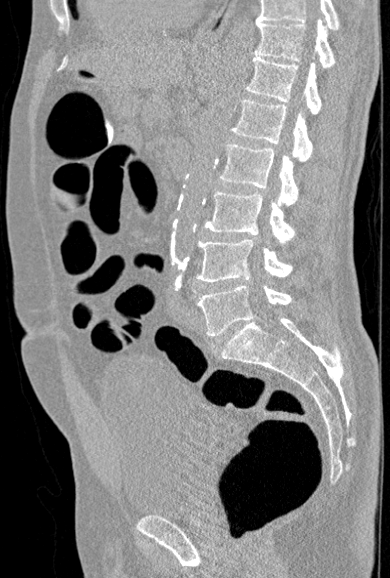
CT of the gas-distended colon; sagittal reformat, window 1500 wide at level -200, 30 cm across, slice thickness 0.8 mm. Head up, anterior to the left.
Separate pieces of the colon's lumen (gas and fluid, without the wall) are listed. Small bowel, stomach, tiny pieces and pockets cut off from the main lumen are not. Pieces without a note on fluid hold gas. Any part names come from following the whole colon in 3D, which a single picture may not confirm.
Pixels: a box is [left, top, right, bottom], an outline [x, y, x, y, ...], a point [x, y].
Patient supine (face up): fluid settles along the back wall.
The plane lies in the midline. 7 separate pieces of colon lumen.
| Part | Place | Width | Content |
| --- | --- | --- | --- |
| transverse colon | [47, 93, 112, 157] | 4.5 cm | 5% of it is fluid, tagged bright, near 790 HU, up to 7 mm deep, fluid at [104, 120, 112, 141] |
| sigmoid colon | [54, 163, 88, 195] | 2.3 cm | gas |
| sigmoid colon | [61, 221, 95, 274] | 2.6 cm | gas |
| sigmoid colon | outline [167, 326, 177, 329, 181, 336, 189, 339, 200, 350, 206, 362, 206, 367, 195, 381, 190, 380, 181, 373, 165, 350, 157, 345, 155, 340, 156, 333, 160, 328] | 2.2 cm | gas |
| sigmoid colon near the rectum | [203, 370, 263, 407] | 2.5 cm | gas |
| rectum near the sigmoid colon | [219, 420, 320, 537] | 6.1 cm | gas |
| upper rectum or lowest sigmoid colon | outline [277, 390, 284, 391, 285, 393, 293, 397, 299, 403, 303, 413, 298, 413, 296, 411, 292, 412, 282, 409, 267, 409, 266, 406, 269, 403, 270, 398, 273, 393] | 1.4 cm | gas |